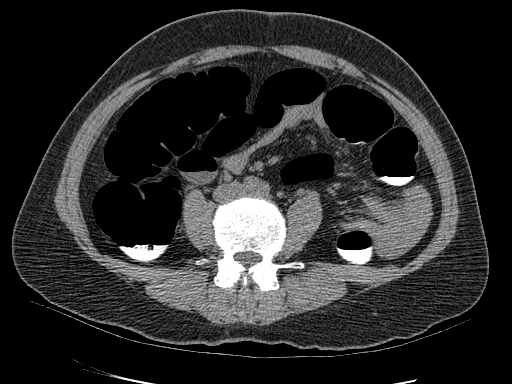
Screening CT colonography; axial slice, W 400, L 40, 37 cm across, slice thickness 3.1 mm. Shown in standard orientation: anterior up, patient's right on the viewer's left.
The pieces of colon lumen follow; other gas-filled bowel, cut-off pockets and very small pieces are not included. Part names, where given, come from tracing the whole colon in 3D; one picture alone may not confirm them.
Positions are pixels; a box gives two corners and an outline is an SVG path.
Position: supine (lying on the back), as the fluid layers on the posterior side.
Height: about 3 cm above the iliac crests. Colon lumen: 5 pieces.
1. Ascending colon near the hepatic flexure, on the patient's right: x1=94 y1=183 x2=180 y2=261; 4.0 cm wide; 15% of it is fluid, tagged (340 HU), up to 15 mm deep, fluid at x1=119 y1=241 x2=168 y2=261.
2. Transverse colon running into the hepatic flexure, on the patient's right: outline M217 68L238 71L246 80L240 110H220L213 123L198 132L187 124L186 130L192 133L194 141L181 153H175L160 140L158 145L170 157L163 164L151 161L148 165L157 169L152 174L128 179L125 178L129 172L111 170L106 160L109 139L113 133L122 132L118 123L140 98L159 83L168 79L174 82L183 74L192 75L198 86L199 74L209 79L210 71Z; 3.7 cm wide; filled with gas.
3. Transverse colon, on the patient's left: x1=324 y1=86 x2=392 y2=141; 3.5 cm wide; no fluid.
4. Descending colon, on the patient's left: x1=338 y1=235 x2=370 y2=262; 1.8 cm wide; about 55% fluid, contrast-tagged, about 380 HU, up to 12 mm deep, fluid at x1=339 y1=246 x2=370 y2=262.
5. Transverse colon, on the patient's left: x1=373 y1=128 x2=415 y2=184; 2.3 cm wide; fluid fills about 15%, tagged (660 HU), up to 7 mm deep, fluid at x1=384 y1=175 x2=412 y2=184.